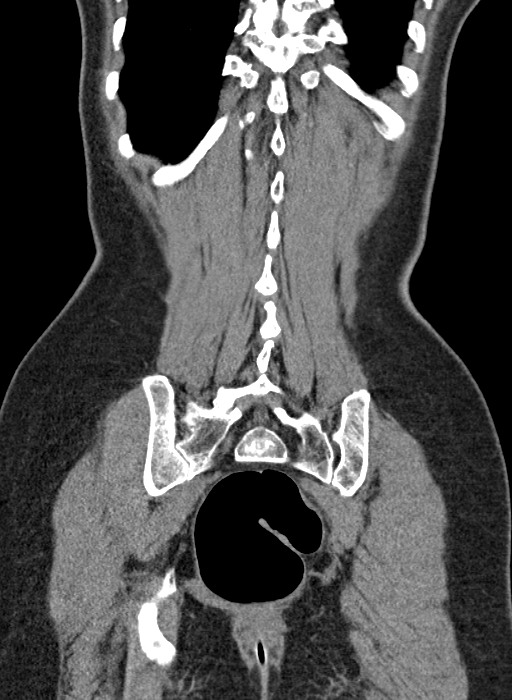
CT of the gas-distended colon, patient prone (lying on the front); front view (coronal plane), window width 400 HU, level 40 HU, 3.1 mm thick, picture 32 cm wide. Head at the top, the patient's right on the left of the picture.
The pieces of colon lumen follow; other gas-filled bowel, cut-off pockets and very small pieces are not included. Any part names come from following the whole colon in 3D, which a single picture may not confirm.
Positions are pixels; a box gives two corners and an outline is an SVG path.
One piece of colon lumen.
1. Rectum near the sigmoid colon, near the midline: x1=196 y1=471 x2=319 y2=599; 4.8 cm wide; gas only.